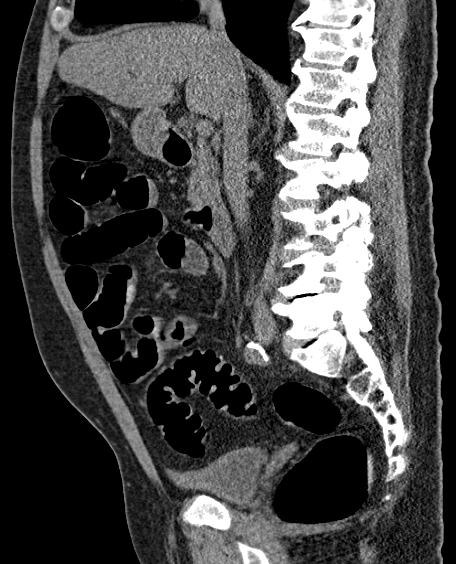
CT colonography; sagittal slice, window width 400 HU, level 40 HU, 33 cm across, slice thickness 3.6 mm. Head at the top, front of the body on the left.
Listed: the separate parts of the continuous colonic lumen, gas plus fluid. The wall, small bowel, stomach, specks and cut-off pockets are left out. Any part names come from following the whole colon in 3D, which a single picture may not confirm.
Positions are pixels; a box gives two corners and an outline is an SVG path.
Position: supine (lying on the back), as the fluid layers on the posterior side.
The plane lies 2 cm right of the midline. 4 separate pieces of colon lumen.
1. Transverse colon: x1=53 y1=97 x2=108 y2=158; 3.2 cm wide; no fluid.
2. Sigmoid colon: outline M208 351L217 360L215 373L228 365L227 374L236 376L226 390L234 392L243 384L249 397L239 413L230 410L228 402L217 405L211 396L219 386L211 382L206 392L201 391L203 380H197L192 367L185 375L192 385L185 393L178 394L168 383L160 386L169 398L163 405L187 406L185 422L197 417L199 424L191 430L193 435L203 430L197 454L195 447L182 450L171 442L165 424L151 412L149 395L153 384L179 362Z; 1.8 cm wide; no fluid.
3. Sigmoid colon near the rectum: outline M287 384H296L321 395L338 415L335 424L328 431L321 433L282 415L275 402V395L280 387Z; 2.6 cm wide; no fluid.
4. Rectum: x1=276 y1=437 x2=373 y2=521; 5.0 cm wide; about 5% fluid, untagged (80 HU), up to 7 mm deep, fluid at x1=364 y1=453 x2=373 y2=493.